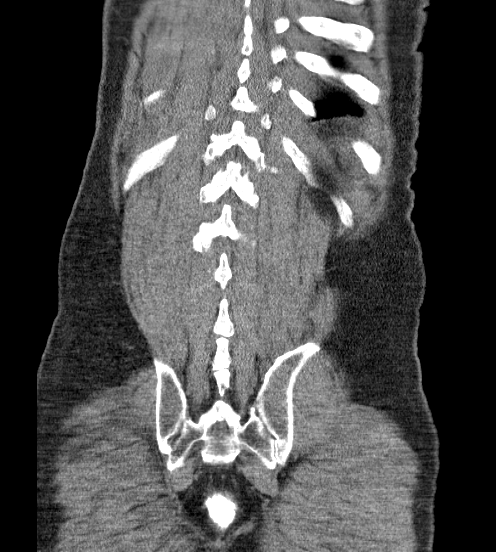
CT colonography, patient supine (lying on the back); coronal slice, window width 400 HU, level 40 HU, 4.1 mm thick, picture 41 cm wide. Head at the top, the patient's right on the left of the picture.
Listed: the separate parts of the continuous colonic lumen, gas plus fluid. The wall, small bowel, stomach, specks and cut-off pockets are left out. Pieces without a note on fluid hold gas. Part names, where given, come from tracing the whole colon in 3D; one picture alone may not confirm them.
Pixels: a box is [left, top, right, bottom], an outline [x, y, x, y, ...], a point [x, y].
The open lumen of the colon shows in one place.
Rectum at [208, 497, 234, 525]: 1.8 cm wide, fluid-filled, almost no gas, tagged bright, near 1280 HU.